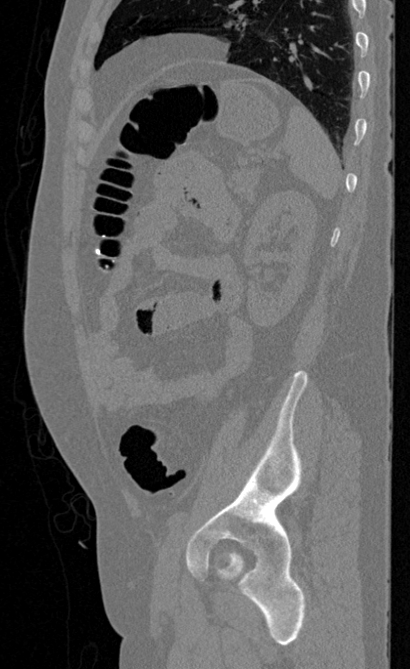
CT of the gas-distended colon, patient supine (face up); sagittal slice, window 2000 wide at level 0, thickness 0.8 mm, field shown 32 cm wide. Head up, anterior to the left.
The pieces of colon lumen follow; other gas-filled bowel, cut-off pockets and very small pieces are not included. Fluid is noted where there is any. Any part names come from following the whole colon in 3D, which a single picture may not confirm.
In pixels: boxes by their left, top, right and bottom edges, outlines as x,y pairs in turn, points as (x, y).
The plane lies 7 cm left of the midline. 8 separate pieces of colon lumen.
Transverse colon at (l=94, t=215, r=123, b=236): 1.5 cm wide. Transverse colon at (l=95, t=198, r=126, b=213): 0.9 cm wide. Transverse colon at outline (100,184,106,184,115,187,116,189,128,192,131,195,126,200,122,200,100,194,97,192,98,186): 0.9 cm wide. Transverse colon at outline (110,168,131,174,132,179,130,186,125,186,101,178,101,175,104,173,104,171): 1.1 cm wide. Transverse colon at (l=101, t=240, r=118, b=256): 1.2 cm wide, gas, with bright residue at its wall. Transverse colon at (l=108, t=159, r=130, b=168): 0.6 cm wide. Left colic (splenic) flexure at outline (187,86,194,86,203,98,204,86,212,91,217,106,214,116,204,119,201,115,182,142,173,142,174,149,165,158,127,149,120,137,127,123,139,130,138,123,130,119,136,104,142,99,151,100,159,90): 3.8 cm wide. Sigmoid colon at outline (136,425,153,433,154,440,149,448,155,454,155,459,165,467,164,475,168,477,182,470,183,477,172,485,156,491,142,488,136,482,124,464,128,457,122,455,120,450,122,436,130,427): 2.3 cm wide.